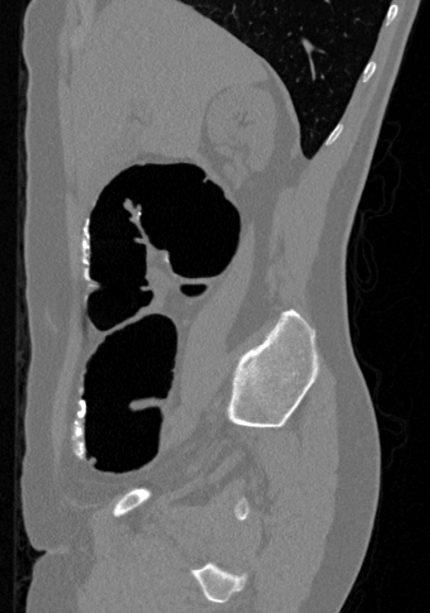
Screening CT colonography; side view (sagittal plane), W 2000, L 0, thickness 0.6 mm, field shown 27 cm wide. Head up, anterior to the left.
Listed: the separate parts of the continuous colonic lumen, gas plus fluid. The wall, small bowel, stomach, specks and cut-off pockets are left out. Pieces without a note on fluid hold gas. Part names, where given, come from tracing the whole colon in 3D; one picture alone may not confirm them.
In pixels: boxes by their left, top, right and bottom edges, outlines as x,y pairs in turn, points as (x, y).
Position: prone (face down), as the fluid layers on the anterior side.
The plane lies 6 cm right of the midline. Colon lumen: 3 pieces.
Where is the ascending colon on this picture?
Stretch from the transverse colon to the ascending colon, outline (179,163,200,168,204,173,201,181,219,187,237,211,239,230,234,253,216,275,180,275,173,269,168,250,150,242,141,223,142,205,134,205,125,197,122,206,141,236,132,239,145,249,143,277,147,283,139,288,142,292,150,291,152,296,134,314,110,328,99,329,80,314,83,294,89,297,101,288,100,282,84,277,82,240,87,217,104,188,126,169), 4.9 cm wide, under 5% fluid, contrast-tagged, about 610 HU, up to 8 mm deep, fluid at (l=82, t=216, r=93, b=280); (l=181, t=284, r=205, b=295), 0.6 cm wide.
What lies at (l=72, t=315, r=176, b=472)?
Cecum near the ascending colon, 4.5 cm wide, fluid fills about 5%, tagged bright, near 610 HU, up to 10 mm deep, fluid at (l=72, t=389, r=87, b=457).